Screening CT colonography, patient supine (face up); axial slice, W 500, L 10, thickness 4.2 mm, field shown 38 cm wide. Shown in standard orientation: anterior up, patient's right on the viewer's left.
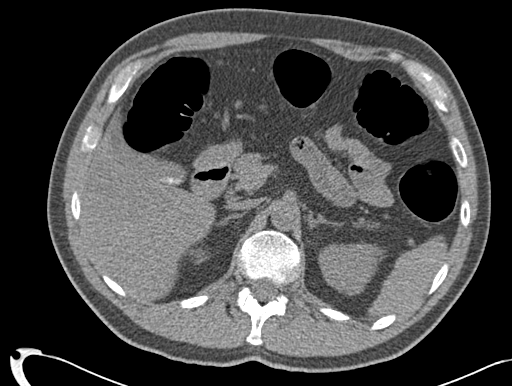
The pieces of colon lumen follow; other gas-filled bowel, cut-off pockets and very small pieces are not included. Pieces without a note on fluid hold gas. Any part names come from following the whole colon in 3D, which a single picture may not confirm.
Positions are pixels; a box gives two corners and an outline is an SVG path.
Height: about 14 cm above the top of the iliac crests. 4 separate pieces of colon lumen.
1. Hepatic flexure, on the patient's right: outline M178 58L204 65L207 82L205 89L198 93L201 103L197 109L186 101L181 104L191 114L178 112L180 117L190 119L185 129L178 130L179 136L153 148L139 149L128 141L124 129L126 125L133 127L129 114L135 107V99L160 67Z; 3.5 cm wide.
2. Transverse colon, on the patient's left: x1=275 y1=51 x2=328 y2=106; 3.4 cm wide.
3. Transverse colon, on the patient's left: x1=355 y1=71 x2=426 y2=142; 3.4 cm wide.
4. Descending colon, on the patient's left: x1=400 y1=164 x2=455 y2=220; 3.0 cm wide.